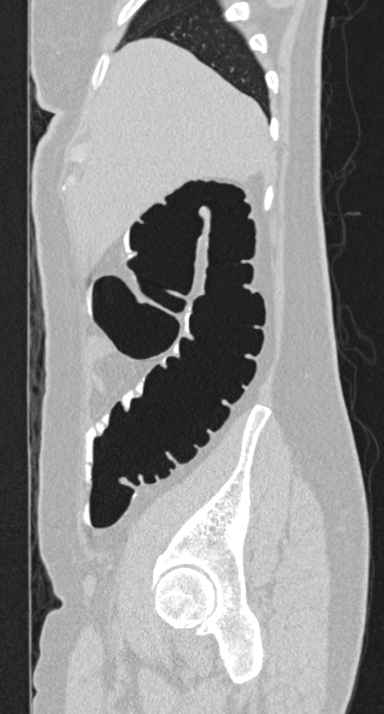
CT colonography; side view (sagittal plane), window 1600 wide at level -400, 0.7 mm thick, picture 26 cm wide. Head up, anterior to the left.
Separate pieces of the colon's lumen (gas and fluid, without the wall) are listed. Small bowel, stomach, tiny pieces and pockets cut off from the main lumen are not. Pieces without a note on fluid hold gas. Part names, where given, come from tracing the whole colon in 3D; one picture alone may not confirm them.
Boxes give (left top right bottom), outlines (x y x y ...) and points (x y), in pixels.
The fluid lies against the front wall of the bowel, so the patient is prone (lying on the front).
The plane lies 10 cm right of the midline. 2 separate pieces of colon lumen.
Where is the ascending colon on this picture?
Outline (197 181 234 185 249 206 253 254 239 261 252 267 251 280 242 287 263 301 264 322 252 325 262 332 259 352 243 355 254 361 255 370 235 401 220 400 229 409 227 417 219 428 205 430 202 446 192 444 193 457 180 463 165 451 174 466 165 477 155 473 154 482 145 482 142 473 138 484 118 477 133 490 129 502 115 522 94 526 83 518 93 487 85 479 86 436 102 436 109 425 97 425 105 415 118 402 128 412 123 397 157 365 167 368 170 356 179 359 183 337 195 339 185 330 185 317 206 293 211 210 207 205 197 210 202 227 188 292 164 289 184 300 180 311 143 292 128 265 138 252 133 249 129 257 125 234 136 222 144 223 149 208 165 206 166 196), 5.4 cm wide, under 5% fluid, tagged bright, near 540 HU, up to 7 mm deep, fluid at (124 231 132 252), (185 313 191 331), (123 378 145 406), (97 414 110 429), (85 433 95 482) and (83 506 91 524).
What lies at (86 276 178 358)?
Transverse colon, 3.5 cm wide, a little fluid, contrast-tagged, about 280 HU, up to 5 mm deep, fluid at (86 291 92 313).